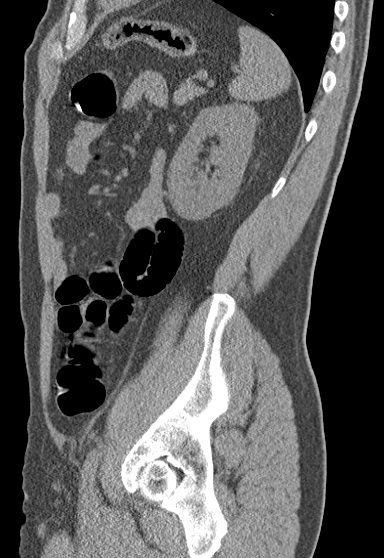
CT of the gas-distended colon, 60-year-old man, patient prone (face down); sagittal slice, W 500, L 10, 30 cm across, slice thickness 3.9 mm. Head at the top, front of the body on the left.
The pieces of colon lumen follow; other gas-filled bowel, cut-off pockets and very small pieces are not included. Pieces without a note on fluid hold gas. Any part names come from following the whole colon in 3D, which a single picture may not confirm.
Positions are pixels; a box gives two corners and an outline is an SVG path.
The plane lies 7 cm left of the midline. Colon lumen: 3 pieces.
1. Sigmoid-descending junction: x1=58 y1=363 x2=104 y2=413; 2.3 cm wide.
2. Transverse colon: x1=73 y1=75 x2=114 y2=115; 2.7 cm wide.
3. Sigmoid-descending junction: x1=73 y1=352 x2=88 y2=362; 0.4 cm wide.